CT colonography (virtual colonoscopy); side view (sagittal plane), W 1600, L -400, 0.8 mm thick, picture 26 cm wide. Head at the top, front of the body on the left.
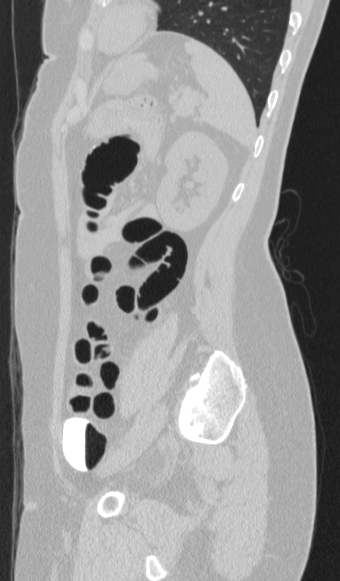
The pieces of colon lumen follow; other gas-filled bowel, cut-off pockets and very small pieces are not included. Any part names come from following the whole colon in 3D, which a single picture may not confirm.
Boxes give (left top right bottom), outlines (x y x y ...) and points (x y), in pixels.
The fluid lies against the front wall of the bowel, so the patient is prone (lying on the front).
The plane lies 6 cm left of the midline. 2 separate pieces of colon lumen.
| Part | Place | Width | Content |
| --- | --- | --- | --- |
| sigmoid colon | (63 422 105 470) | 3.0 cm | fluid fills about 65%, tagged bright, near 1190 HU, up to 20 mm deep, fluid at (63 422 88 470) |
| transverse colon | outline (114 137 125 137 137 144 136 162 126 176 108 186 111 190 108 193 95 193 105 201 103 206 96 208 85 201 83 171 87 157 102 143 107 144) | 3.0 cm | no fluid |